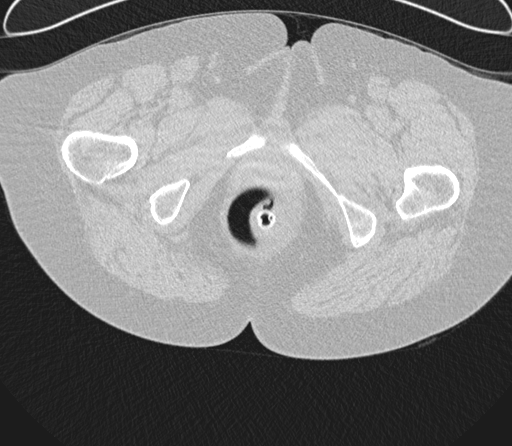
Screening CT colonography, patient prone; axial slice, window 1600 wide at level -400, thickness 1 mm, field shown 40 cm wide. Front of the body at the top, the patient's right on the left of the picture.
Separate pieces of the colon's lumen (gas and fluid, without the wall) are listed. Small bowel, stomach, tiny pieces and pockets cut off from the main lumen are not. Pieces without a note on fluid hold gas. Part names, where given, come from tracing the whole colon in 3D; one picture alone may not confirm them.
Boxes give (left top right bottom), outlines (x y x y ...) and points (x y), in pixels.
The slice lies about 19 cm below the iliac crests. One piece of colon lumen.
1. Rectum, near the midline: outline (252 190 261 190 264 194 266 193 266 195 255 203 248 212 248 228 253 241 247 242 234 235 229 225 228 216 233 202 242 194); 1.6 cm wide.